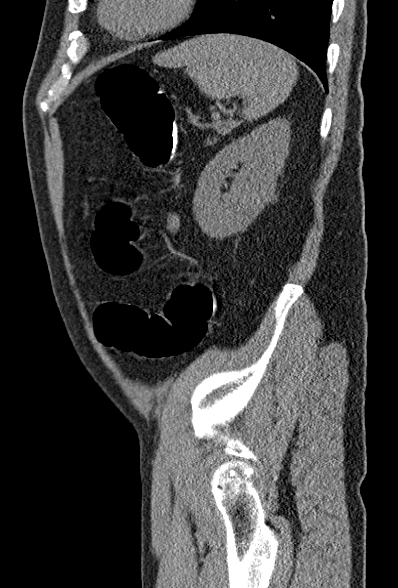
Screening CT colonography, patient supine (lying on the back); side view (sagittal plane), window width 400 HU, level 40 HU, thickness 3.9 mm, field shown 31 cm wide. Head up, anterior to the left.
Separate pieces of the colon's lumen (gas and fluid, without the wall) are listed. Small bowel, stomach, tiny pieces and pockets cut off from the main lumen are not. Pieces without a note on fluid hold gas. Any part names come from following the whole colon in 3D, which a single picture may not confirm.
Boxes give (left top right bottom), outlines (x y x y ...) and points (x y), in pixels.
The plane lies 10 cm left of the midline. 3 separate pieces of colon lumen.
1. Descending colon: (92 206 137 273); 2.8 cm wide.
2. Sigmoid colon near the descending colon: outline (181 286 203 290 214 301 214 308 203 321 204 333 192 346 177 353 149 355 107 344 98 337 96 311 105 304 134 306 145 313 148 321 156 316 172 328 174 324 166 316 165 307); 3.3 cm wide; almost all gas.
3. Descending colon running into the left colic (splenic) flexure: outline (124 67 140 70 152 79 157 86 153 93 162 94 170 106 170 150 157 163 146 162 132 149 126 134 102 105 101 99 110 88 107 85 98 89 101 77); 4.0 cm wide; gas-filled; some tagged residue lies along the wall.